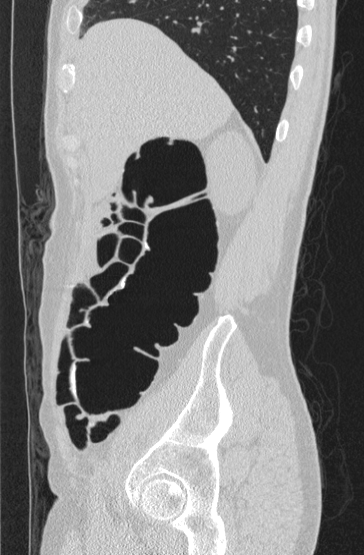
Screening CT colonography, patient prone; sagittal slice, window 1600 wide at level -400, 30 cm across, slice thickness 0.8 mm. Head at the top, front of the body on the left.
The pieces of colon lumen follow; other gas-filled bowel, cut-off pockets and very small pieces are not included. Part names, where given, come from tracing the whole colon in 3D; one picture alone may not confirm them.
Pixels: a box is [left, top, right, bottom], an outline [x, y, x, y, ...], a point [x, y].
The plane lies 8 cm right of the midline. Colon lumen: 2 pieces.
1. Stretch from the ascending colon to the cecum: outline [202, 199, 208, 200, 214, 216, 216, 259, 213, 270, 207, 273, 207, 287, 192, 293, 197, 301, 196, 313, 187, 325, 172, 323, 177, 338, 168, 345, 155, 342, 157, 356, 132, 347, 157, 361, 152, 379, 138, 392, 139, 397, 132, 405, 89, 413, 73, 390, 77, 383, 72, 381, 72, 371, 77, 362, 90, 359, 76, 356, 73, 332, 80, 327, 91, 328, 91, 311, 108, 306, 108, 298, 124, 288, 121, 282, 134, 273, 139, 259, 151, 249, 147, 241, 150, 222, 165, 211]; 5.4 cm wide; under 5% fluid, tagged bright, near 590 HU, up to 4 mm deep, fluid at [121, 280, 126, 287] and [72, 368, 76, 383].
2. Hepatic flexure: [122, 138, 206, 206]; 4.5 cm wide; gas-filled, no fluid.